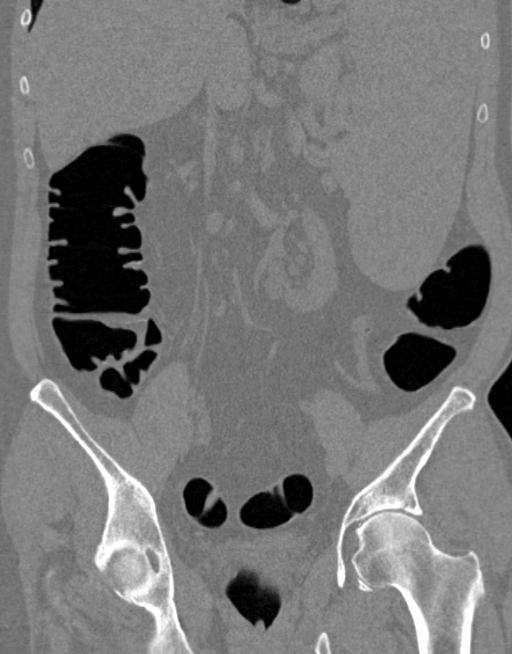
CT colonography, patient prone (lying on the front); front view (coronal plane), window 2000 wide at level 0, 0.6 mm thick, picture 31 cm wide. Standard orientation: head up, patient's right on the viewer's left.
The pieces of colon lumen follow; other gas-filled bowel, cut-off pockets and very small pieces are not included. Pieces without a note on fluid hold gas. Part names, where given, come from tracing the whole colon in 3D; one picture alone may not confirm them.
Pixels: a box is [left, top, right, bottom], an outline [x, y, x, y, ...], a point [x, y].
8 separate pieces of colon lumen.
| Part | Side | Place | Width |
| --- | --- | --- | --- |
| colon | on the patient's right | [48, 135, 149, 312] | 3.8 cm |
| colon | on the patient's right | outline [55, 318, 63, 321, 99, 321, 108, 328, 132, 331, 135, 341, 131, 348, 127, 346, 120, 352, 119, 358, 115, 358, 112, 353, 108, 353, 103, 359, 91, 355, 89, 358, 95, 368, 78, 369, 71, 363, 56, 333, 53, 325] | 2.3 cm |
| colon | on the patient's right | [184, 479, 210, 516] | 1.4 cm |
| colon | near the midline | outline [218, 501, 222, 502, 225, 507, 225, 518, 223, 521, 217, 526, 207, 526, 206, 524, 201, 523, 200, 517, 202, 517, 209, 510, 212, 509, 216, 502] | 1.0 cm |
| rectum | near the midline | outline [238, 577, 244, 577, 247, 581, 251, 579, 249, 581, 253, 586, 256, 586, 258, 594, 268, 594, 269, 597, 272, 595, 272, 598, 277, 600, 276, 614, 267, 627, 261, 617, 255, 620, 253, 624, 239, 611, 230, 598, 228, 594, 229, 587] | 1.6 cm |
| colon | near the midline | outline [294, 475, 304, 476, 310, 484, 309, 505, 302, 511, 291, 509, 289, 518, 275, 526, 255, 527, 244, 523, 241, 510, 251, 497, 257, 494, 265, 493, 272, 497, 277, 494, 286, 506, 284, 481] | 2.0 cm |
| colon | on the patient's left | [384, 333, 454, 390] | 3.0 cm |
| colon | on the patient's left | outline [469, 246, 480, 246, 487, 254, 489, 264, 488, 288, 479, 314, 468, 324, 450, 328, 422, 322, 409, 306, 410, 298, 420, 302, 423, 297, 420, 289, 426, 279, 440, 269, 447, 274, 450, 272, 448, 261] | 3.3 cm |